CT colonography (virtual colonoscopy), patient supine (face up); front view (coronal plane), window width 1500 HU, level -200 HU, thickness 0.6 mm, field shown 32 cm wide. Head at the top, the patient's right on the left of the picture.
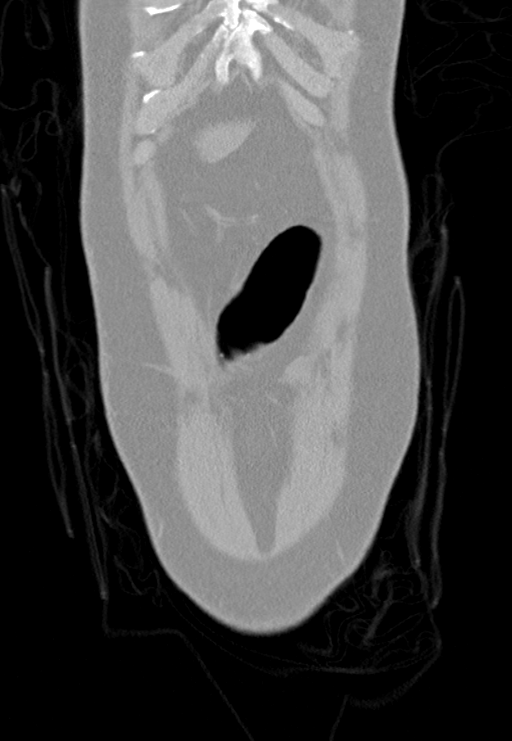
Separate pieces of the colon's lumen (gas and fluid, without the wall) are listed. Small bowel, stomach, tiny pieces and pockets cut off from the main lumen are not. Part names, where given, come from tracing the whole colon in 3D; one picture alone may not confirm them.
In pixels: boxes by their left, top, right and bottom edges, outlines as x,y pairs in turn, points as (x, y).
Colon lumen: one piece.
1. Loop of colon, near the midline: outline (296,226,311,230,319,241,311,280,298,311,272,341,258,341,245,350,232,348,226,356,221,351,218,330,224,309,242,292,255,263,271,241); 3.7 cm wide; gas-filled, no fluid.